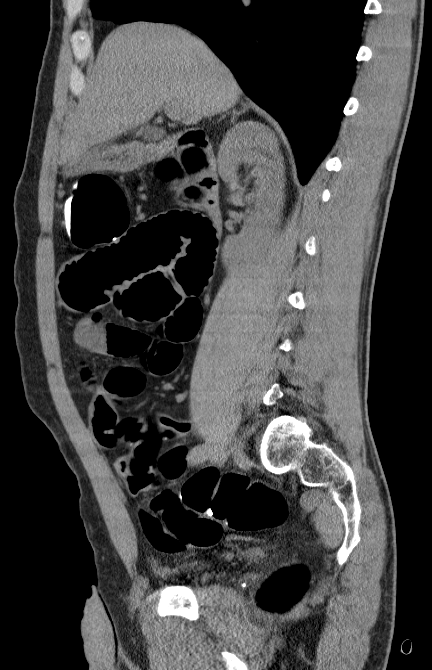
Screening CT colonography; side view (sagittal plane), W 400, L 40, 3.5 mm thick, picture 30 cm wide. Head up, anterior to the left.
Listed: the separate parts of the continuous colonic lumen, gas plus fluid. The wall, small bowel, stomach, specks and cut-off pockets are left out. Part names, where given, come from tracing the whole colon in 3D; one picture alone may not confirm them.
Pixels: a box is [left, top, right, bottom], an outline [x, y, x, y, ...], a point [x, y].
Patient prone (lying on the front): fluid settles along the front wall.
The plane lies 4 cm right of the midline. The open lumen of the colon shows in 7 places.
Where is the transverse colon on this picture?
[65, 175, 128, 246], 3.9 cm wide, about 10% fluid, contrast-tagged, about 820 HU, fluid at [65, 194, 77, 234]; transverse colon running into the hepatic flexure, [185, 154, 196, 166], 0.7 cm wide, gas only.
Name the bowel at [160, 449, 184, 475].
Sigmoid colon, 1.5 cm wide, gas only.
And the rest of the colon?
Cecum, [136, 443, 152, 456], 0.8 cm wide, filled with gas.
Sigmoid colon, outline [210, 468, 216, 472, 217, 476, 205, 507, 200, 509, 189, 504, 184, 499, 182, 496, 182, 489, 184, 485, 193, 477, 205, 469], 1.9 cm wide, gas only.
Sigmoid colon near the rectum, [212, 474, 285, 529], 2.6 cm wide, filled with gas.
Rectum, [262, 571, 302, 605], 1.9 cm wide, gas-filled, no fluid.